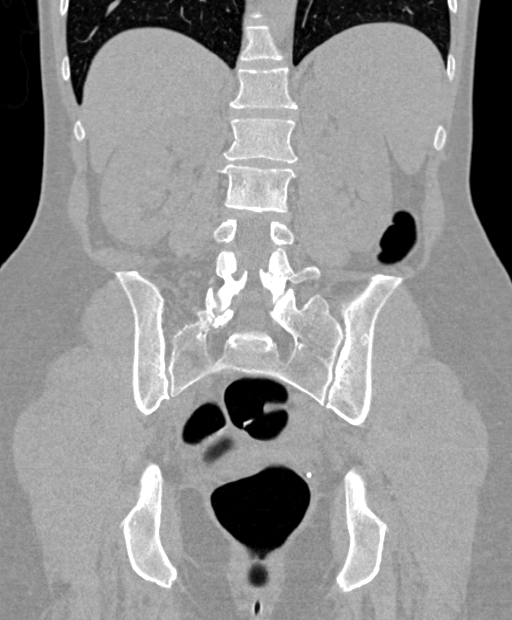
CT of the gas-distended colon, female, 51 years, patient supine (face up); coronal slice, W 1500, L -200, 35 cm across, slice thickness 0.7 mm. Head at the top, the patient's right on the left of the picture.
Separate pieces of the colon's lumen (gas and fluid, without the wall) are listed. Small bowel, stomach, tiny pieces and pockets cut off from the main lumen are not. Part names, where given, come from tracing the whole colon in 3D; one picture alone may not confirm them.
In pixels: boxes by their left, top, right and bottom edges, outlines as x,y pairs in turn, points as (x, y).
Colon lumen: 4 pieces.
| Part | Side | Place | Width | Content |
| --- | --- | --- | --- | --- |
| sigmoid colon | on the patient's right | outline (206,404,218,407,223,416,224,424,198,441,190,442,185,440,183,434,188,420,198,408) | 1.9 cm | gas only |
| rectum | near the midline | (l=211, t=467, r=309, b=556) | 4.9 cm | gas only |
| sigmoid colon | near the midline | (l=225, t=379, r=286, b=439) | 2.6 cm | gas only |
| descending colon | on the patient's left | (l=379, t=212, r=415, b=262) | 2.0 cm | filled with gas |